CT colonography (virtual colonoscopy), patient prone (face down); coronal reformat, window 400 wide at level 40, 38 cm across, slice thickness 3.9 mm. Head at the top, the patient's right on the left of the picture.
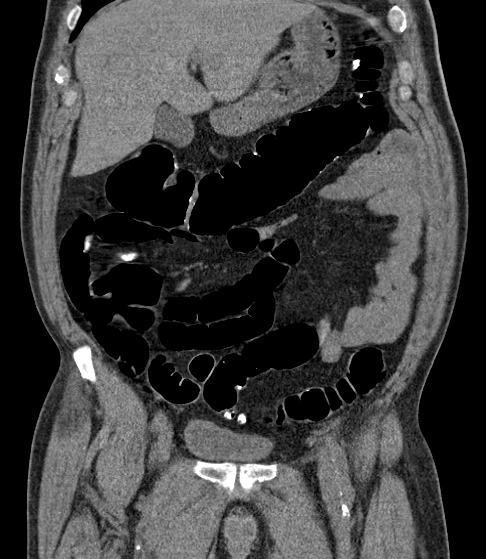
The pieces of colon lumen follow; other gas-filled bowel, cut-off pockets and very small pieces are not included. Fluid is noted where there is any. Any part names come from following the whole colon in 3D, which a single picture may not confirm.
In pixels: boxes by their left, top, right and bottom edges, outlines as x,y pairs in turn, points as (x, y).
The open lumen of the colon shows in 14 places.
Cecum, on the patient's right, at (l=88, t=300, r=113, b=321): 1.6 cm wide. Cecum, on the patient's right, at (l=97, t=265, r=157, b=304): 2.8 cm wide. Transverse colon, on the patient's right, at (l=107, t=159, r=193, b=225): 3.6 cm wide. Cecum, on the patient's right, at (l=122, t=309, r=150, b=327): 1.4 cm wide. Transverse colon, on the patient's left, at outline (348,103,356,103,362,110,365,131,357,141,352,138,295,194,262,214,233,222,217,232,190,228,204,177,217,174,224,180,221,171,231,164,241,170,244,156,261,160,258,142,269,136,277,141,277,132,289,128,294,118,322,108,339,113,341,106): 4.1 cm wide. Sigmoid colon, near the midline, at outline (292,326,307,327,315,337,314,351,307,358,293,366,280,368,269,366,258,370,256,363,252,373,247,374,242,383,232,386,235,393,233,403,218,409,206,399,205,386,220,362,225,363,227,356,236,355,248,362,250,359,244,351,251,343): 2.9 cm wide. Sigmoid colon, on the patient's left, at (l=285, t=390, r=327, b=419): 1.7 cm wide. Sigmoid colon, on the patient's left, at (l=327, t=389, r=338, b=406): 0.6 cm wide. Sigmoid colon, on the patient's left, at (l=338, t=381, r=353, b=400): 0.8 cm wide. Sigmoid colon, on the patient's left, at (l=350, t=350, r=382, b=391): 2.1 cm wide. Left colic (splenic) flexure, on the patient's left, at (l=358, t=48, r=380, b=67): 1.4 cm wide. Left colic (splenic) flexure, on the patient's left, at (l=359, t=70, r=376, b=77): 0.6 cm wide. Transverse colon near the left colic (splenic) flexure, on the patient's left, at (l=364, t=94, r=380, b=103): 0.7 cm wide. Transverse colon near the left colic (splenic) flexure, on the patient's left, at (l=367, t=108, r=386, b=127): 1.3 cm wide.